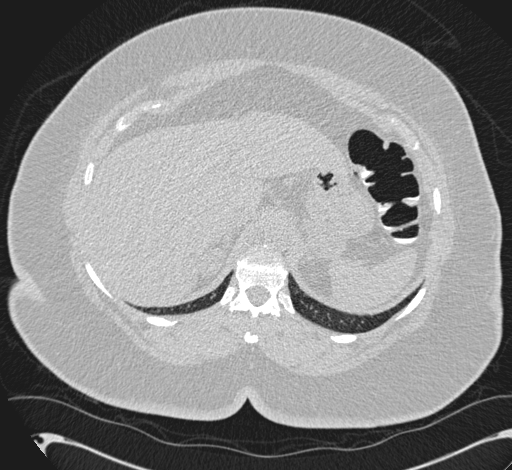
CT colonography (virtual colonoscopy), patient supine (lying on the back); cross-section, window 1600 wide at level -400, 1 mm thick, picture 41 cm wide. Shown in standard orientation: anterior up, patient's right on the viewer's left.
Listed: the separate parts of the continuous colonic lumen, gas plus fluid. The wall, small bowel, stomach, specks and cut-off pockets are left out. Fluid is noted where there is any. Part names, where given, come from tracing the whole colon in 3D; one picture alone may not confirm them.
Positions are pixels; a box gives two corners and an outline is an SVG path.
The slice lies about 15 cm above the top of the iliac crests. 2 separate pieces of colon lumen.
| Part | Side | Place | Width | Content |
| --- | --- | --- | --- | --- |
| colon | on the patient's left | outline M360 130L369 131L381 140L384 151L390 143L399 145L404 152L400 159L410 160L412 169L399 175H412L418 193L405 196L400 202L416 207L415 218L398 225L383 222L382 217L396 202L377 201L368 189L376 181H366L375 171L352 161L349 141Z | 2.6 cm | gas-filled; some tagged residue lies along the wall |
| colon | on the patient's left | outline M414 225H416L417 227L414 240L410 242H398L395 240V236L392 233L399 231L401 232L404 229L405 230Z | 1.1 cm | fluid fills about 35%, tagged bright, near 690 HU, up to 6 mm deep, fluid at x1=395 y1=236 x2=415 y2=242 |